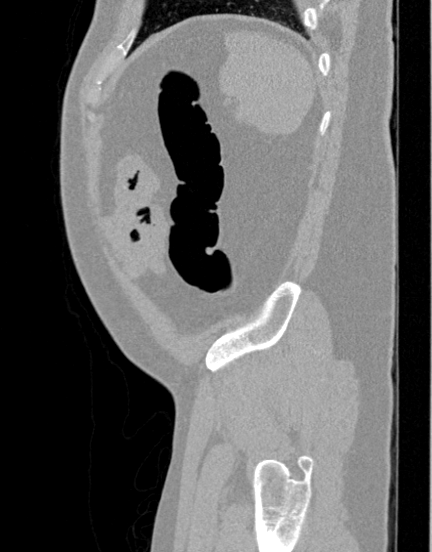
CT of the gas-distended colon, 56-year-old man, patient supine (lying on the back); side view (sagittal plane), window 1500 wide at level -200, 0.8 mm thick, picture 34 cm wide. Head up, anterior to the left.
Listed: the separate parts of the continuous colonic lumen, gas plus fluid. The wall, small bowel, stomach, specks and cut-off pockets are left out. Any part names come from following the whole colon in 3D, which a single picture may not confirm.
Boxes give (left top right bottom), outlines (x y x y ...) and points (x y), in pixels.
The plane lies 12 cm left of the midline. Colon lumen: one piece.
1. Descending colon near the splenic flexure: outline (170 72 184 74 195 82 198 96 190 104 193 108 198 104 203 111 204 123 209 125 209 132 219 145 217 164 222 169 222 187 214 202 216 207 207 211 216 214 218 231 214 245 206 246 204 252 210 256 218 250 225 255 230 281 212 292 188 283 169 253 171 227 175 224 171 205 178 196 178 185 186 183 176 173 159 118 161 83); 3.8 cm wide; gas-filled, no fluid.